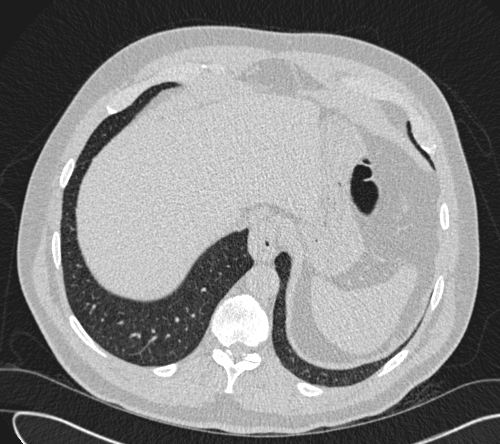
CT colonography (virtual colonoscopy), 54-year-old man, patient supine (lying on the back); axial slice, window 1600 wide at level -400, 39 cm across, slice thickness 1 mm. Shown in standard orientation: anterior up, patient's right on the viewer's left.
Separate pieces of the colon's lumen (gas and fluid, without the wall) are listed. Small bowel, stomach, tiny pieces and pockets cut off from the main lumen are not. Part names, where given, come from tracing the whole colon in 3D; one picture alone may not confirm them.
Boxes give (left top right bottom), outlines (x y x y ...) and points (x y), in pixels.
Height: about 17 cm above the top of the iliac crests. The open lumen of the colon shows in one place.
Splenic flexure, on the patient's left, at (351 165 377 213): 1.8 cm wide, no fluid.
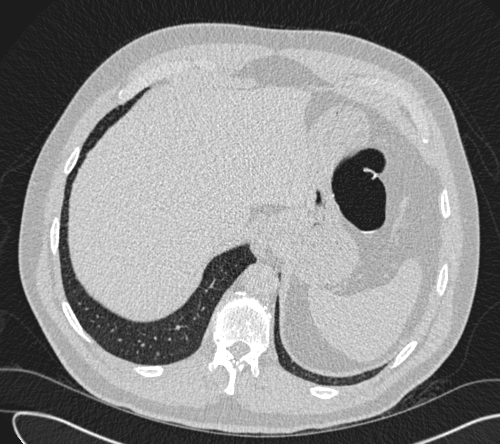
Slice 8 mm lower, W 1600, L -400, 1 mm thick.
The open lumen of the colon shows in one place.
Splenic flexure, on the patient's left, at (332 149 385 230): 3.6 cm wide, gas, with bright residue at its wall.
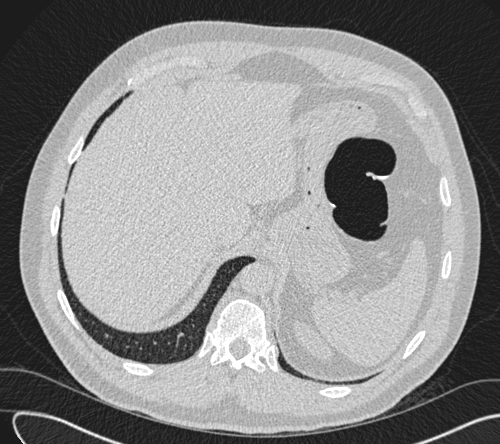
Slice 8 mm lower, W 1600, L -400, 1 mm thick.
The open lumen of the colon shows in one place.
Splenic flexure, on the patient's left, at (325 138 395 240): 3.9 cm wide, gas, with bright residue at its wall.